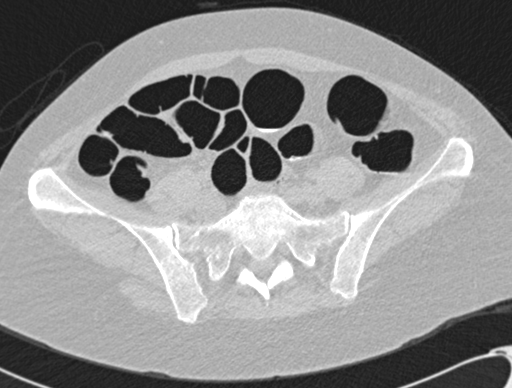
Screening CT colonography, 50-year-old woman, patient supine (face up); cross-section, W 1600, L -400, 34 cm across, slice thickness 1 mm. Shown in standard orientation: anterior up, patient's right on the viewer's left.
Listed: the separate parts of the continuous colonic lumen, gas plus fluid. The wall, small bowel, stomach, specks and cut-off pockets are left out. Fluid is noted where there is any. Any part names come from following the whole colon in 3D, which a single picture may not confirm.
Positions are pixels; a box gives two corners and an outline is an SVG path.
Height: about 4 cm below the iliac crests. The open lumen of the colon shows in 4 places.
Transverse colon, near the midline, at x1=243 y1=70 x2=303 y2=132: 3.8 cm wide, under 5% fluid, contrast-tagged, about 480 HU, up to 4 mm deep, fluid at x1=258 y1=127 x2=278 y2=132. Sigmoid colon, on the patient's left, at x1=278 y1=125 x2=312 y2=157: 1.8 cm wide. Transverse colon, on the patient's left, at x1=328 y1=76 x2=386 y2=134: 3.3 cm wide. Sigmoid-descending junction, on the patient's left, at x1=352 y1=131 x2=412 y2=170: 2.5 cm wide.